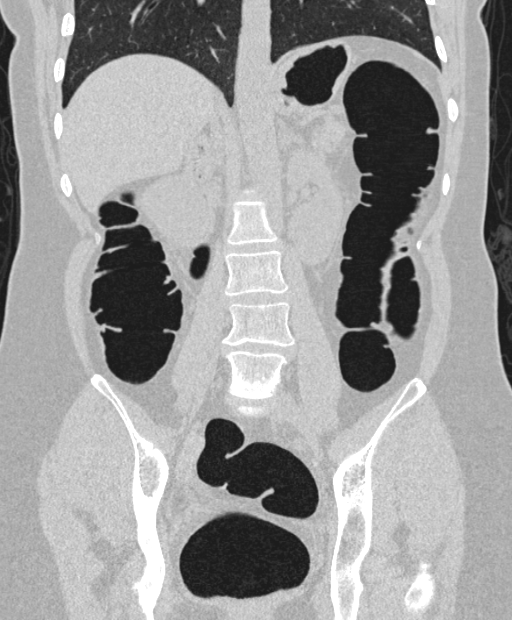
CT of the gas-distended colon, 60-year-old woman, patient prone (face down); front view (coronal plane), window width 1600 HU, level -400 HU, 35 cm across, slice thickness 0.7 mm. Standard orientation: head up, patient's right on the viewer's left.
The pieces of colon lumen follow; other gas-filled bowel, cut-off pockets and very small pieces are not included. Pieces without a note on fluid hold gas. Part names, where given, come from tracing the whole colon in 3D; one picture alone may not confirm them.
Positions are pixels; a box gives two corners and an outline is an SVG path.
7 separate pieces of colon lumen.
1. Loop of colon, on the patient's right: x1=90 y1=226 x2=181 y2=383; 4.5 cm wide.
2. Loop of colon, on the patient's right: x1=100 y1=202 x2=137 y2=226; 1.5 cm wide.
3. Rectum, across the midline: x1=180 y1=514 x2=309 y2=597; 5.6 cm wide.
4. Loop of colon, across the midline: outline M214 419L234 423L243 436L241 445L227 451L225 459L252 443L273 444L299 459L316 487L314 511L306 517H294L267 510L262 500L274 493L272 486L250 497L230 492L227 481L221 485L203 481L197 464L206 446V428Z; 3.2 cm wide.
5. Loop of colon, on the patient's left: outline M368 62L398 67L429 95L438 122L436 128L428 126L425 133L436 134L438 146L434 165L426 166L433 171L432 177L425 186L417 187L419 192L410 194L417 198L413 211L389 238L392 251L379 268V320L370 321L369 326L349 327L336 315L344 279L341 264L343 259L352 258L343 254V240L354 209L359 204L372 205L361 200L363 193H372L362 189L361 178L373 173L362 172L355 161V138L368 135L357 133L351 126L344 91L351 74Z; 5.0 cm wide.
6. Loop of colon, on the patient's left: x1=339 y1=330 x2=394 y2=390; 3.4 cm wide.
7. Loop of colon, on the patient's left: x1=387 y1=257 x2=418 y2=336; 2.1 cm wide.